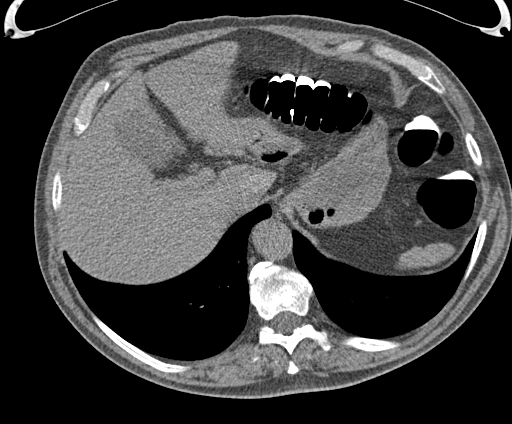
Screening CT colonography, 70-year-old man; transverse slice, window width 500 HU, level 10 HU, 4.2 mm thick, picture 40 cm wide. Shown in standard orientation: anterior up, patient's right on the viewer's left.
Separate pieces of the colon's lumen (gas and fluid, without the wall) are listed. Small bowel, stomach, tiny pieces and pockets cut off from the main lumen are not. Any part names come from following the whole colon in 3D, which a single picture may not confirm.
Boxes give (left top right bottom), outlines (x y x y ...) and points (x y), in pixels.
Position: prone (face down), as the fluid layers on the front side.
The slice lies about 18 cm above the iliac crests. Colon lumen: 5 pieces.
| Part | Side | Place | Width | Content |
| --- | --- | --- | --- | --- |
| transverse colon | near the midline | (251 81 265 106) | 1.1 cm | filled with gas |
| transverse colon | on the patient's left | outline (283 75 303 76 328 84 330 86 325 94 328 100 333 86 343 87 345 98 351 100 354 95 361 96 365 109 356 123 342 131 337 123 330 131 323 129 322 116 318 118 317 128 310 128 306 124 306 113 302 123 296 123 293 107 288 110 289 121 284 121 281 114 275 116 271 109 266 108 271 79) | 2.6 cm | about 10% fluid, tagged (1630 HU), fluid at (271 75 329 90) |
| transverse colon near the splenic flexure | on the patient's left | (399 117 437 164) | 2.4 cm | 25% of it is fluid, tagged bright, near 950 HU, up to 12 mm deep, fluid at (406 117 437 132) |
| descending colon near the splenic flexure | on the patient's left | (420 171 474 221) | 2.9 cm | 10% of it is fluid, tagged (810 HU), up to 8 mm deep, fluid at (438 171 471 180) |
| splenic flexure running into the transverse colon | on the patient's left | (441 136 449 149) | 0.7 cm | gas only |
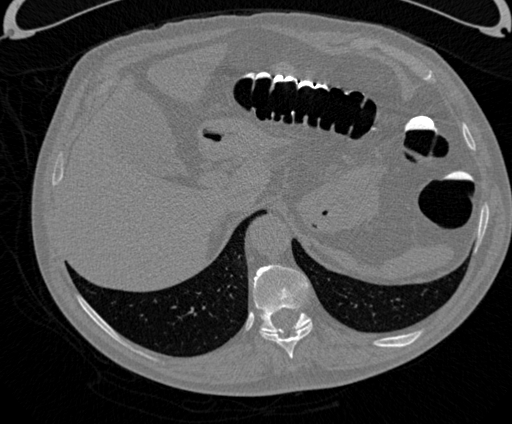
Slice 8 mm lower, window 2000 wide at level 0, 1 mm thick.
Colon lumen: 4 pieces.
| Part | Side | Place | Width | Content |
| --- | --- | --- | --- | --- |
| transverse colon | near the midline | outline (250 73 292 76 315 85 324 84 329 92 332 88 339 89 347 96 359 92 363 96 359 103 361 109 368 100 375 105 372 124 353 138 352 124 346 133 337 132 333 121 324 129 319 116 315 126 308 122 306 113 297 122 293 109 289 113 290 122 284 120 284 114 275 120 273 110 269 119 260 119 256 107 247 109 235 98 236 84) | 2.9 cm | 10% of it is fluid, tagged bright, near 1270 HU, fluid at outline (250 73 268 73 272 76 279 74 285 77 292 76 299 81 307 80 315 85 324 84 328 87 328 91 321 87 313 89 308 86 303 86 297 90 295 83 292 81 286 83 276 82 275 84 269 78 266 77 258 78 256 80 244 78 245 75) |
| transverse colon | on the patient's left | (404 116 436 155) | 2.2 cm | fluid fills about 40%, tagged bright, near 1600 HU, up to 13 mm deep, fluid at (406 116 436 132) |
| descending colon near the splenic flexure | on the patient's left | (419 171 473 227) | 3.5 cm | about 10% fluid, tagged (870 HU), up to 9 mm deep, fluid at (442 171 472 181) |
| transverse colon | on the patient's left | (433 136 447 156) | 1.1 cm | filled with gas |
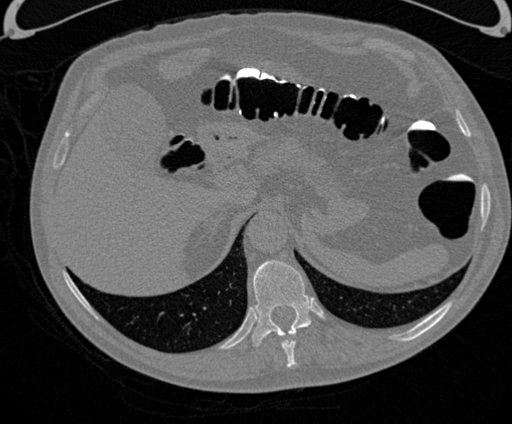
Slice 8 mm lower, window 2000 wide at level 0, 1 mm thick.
The open lumen of the colon shows in 10 places.
| Part | Side | Place | Width | Content |
| --- | --- | --- | --- | --- |
| hepatic flexure | on the patient's right | outline (186 141 190 142 192 146 197 145 199 147 203 153 202 160 196 163 191 163 189 165 179 166 175 170 169 170 168 167 165 167 162 164 162 159 167 155 170 155 171 151 177 151) | 1.6 cm | no fluid |
| transverse colon | on the patient's right | (202 90 210 103) | 0.6 cm | filled with gas |
| transverse colon | on the patient's right | (214 75 231 109) | 1.1 cm | 15% of it is fluid, tagged bright, near 660 HU, up to 5 mm deep, fluid at (221 75 231 81) |
| transverse colon | near the midline | (235 68 297 120) | 2.8 cm | 20% of it is fluid, contrast-tagged, about 1680 HU, fluid at (235 68 287 84) |
| transverse colon | near the midline | (299 87 313 113) | 0.7 cm | filled with gas |
| transverse colon | on the patient's left | (312 91 322 114) | 0.4 cm | no fluid |
| transverse colon | on the patient's left | outline (330 92 337 95 332 108 334 113 344 96 350 94 355 95 359 100 366 98 370 107 377 105 380 108 381 114 376 126 367 137 364 137 363 132 359 132 356 139 348 138 343 132 347 126 346 123 343 122 338 127 333 112 327 118 321 116) | 2.3 cm | a little fluid, contrast-tagged, about 660 HU, up to 5 mm deep, fluid at (345 94 358 100) |
| transverse colon | on the patient's left | outline (420 120 432 123 435 127 435 131 448 143 449 152 444 158 434 160 420 149 414 148 411 144 408 137 410 132 409 129 414 122) | 2.2 cm | fluid fills about 20%, tagged (2000 HU), up to 9 mm deep, fluid at (409 120 435 131) |
| transverse colon | on the patient's left | (410 150 427 169) | 0.9 cm | gas only |
| descending colon near the splenic flexure | on the patient's left | (419 174 474 238) | 3.7 cm | 5% of it is fluid, tagged bright, near 790 HU, up to 8 mm deep, fluid at (444 174 472 183) |